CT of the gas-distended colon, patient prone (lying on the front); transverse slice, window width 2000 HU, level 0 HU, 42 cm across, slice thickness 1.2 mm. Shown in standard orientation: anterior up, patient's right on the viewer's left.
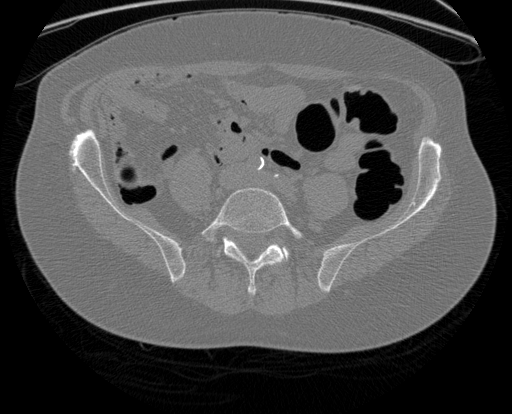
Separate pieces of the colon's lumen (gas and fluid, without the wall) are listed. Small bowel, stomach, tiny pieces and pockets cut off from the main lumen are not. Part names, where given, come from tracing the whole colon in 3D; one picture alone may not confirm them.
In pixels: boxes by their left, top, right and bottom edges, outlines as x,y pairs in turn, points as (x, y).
Level: about 3 cm below the iliac crests. Colon lumen: 3 pieces.
1. Transverse colon, on the patient's left: (l=296, t=104, r=334, b=150); 2.9 cm wide; no fluid.
2. Transverse colon, on the patient's left: (l=345, t=91, r=396, b=133); 2.5 cm wide; gas-filled, no fluid.
3. Sigmoid-descending junction, on the patient's left: (l=354, t=150, r=403, b=219); 3.1 cm wide; gas only.